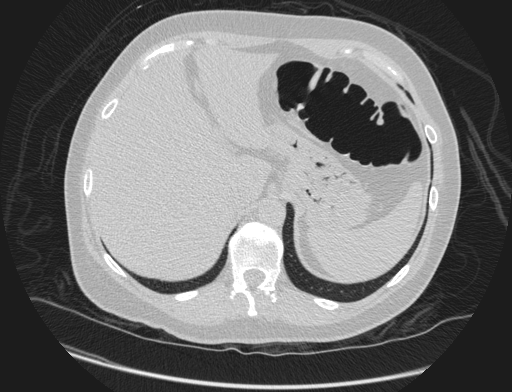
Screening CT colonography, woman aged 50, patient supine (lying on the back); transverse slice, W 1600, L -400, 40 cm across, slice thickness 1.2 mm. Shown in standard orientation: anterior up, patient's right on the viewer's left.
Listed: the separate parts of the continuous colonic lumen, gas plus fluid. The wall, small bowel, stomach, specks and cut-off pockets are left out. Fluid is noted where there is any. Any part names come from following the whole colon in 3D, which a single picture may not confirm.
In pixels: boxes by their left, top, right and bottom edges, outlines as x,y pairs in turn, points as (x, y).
The slice lies about 17 cm above the top of the iliac crests. Colon lumen: one piece.
1. Splenic flexure running into the transverse colon, on the patient's left: outline (290,62,312,65,308,93,316,87,325,68,329,70,324,83,334,72,345,75,348,81,341,91,346,94,352,84,359,86,365,92,359,104,369,99,373,102,377,108,369,120,378,114,378,126,385,122,383,105,394,103,420,142,417,157,409,160,407,151,398,163,363,164,351,158,349,151,335,149,332,136,327,141,320,139,306,126,309,117,299,116,304,101,296,102,288,110,279,102,277,71); 3.6 cm wide.
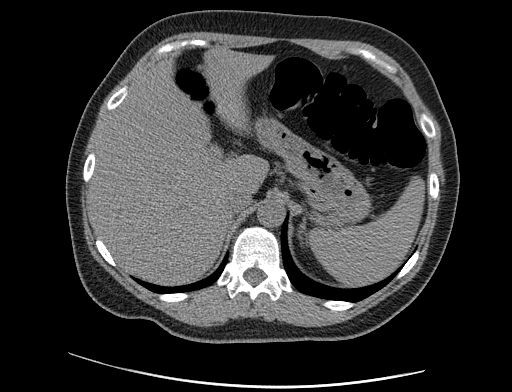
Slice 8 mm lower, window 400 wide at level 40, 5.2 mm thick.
3 separate pieces of colon lumen.
1. Hepatic flexure, on the patient's right: (l=182, t=76, r=201, b=91); 1.2 cm wide.
2. Transverse colon, on the patient's left: outline (287,59,301,60,314,66,318,72,319,81,317,83,315,79,310,86,306,86,292,104,284,108,278,108,273,103,271,96,277,80,278,65); 2.6 cm wide.
3. Splenic flexure running into the transverse colon, on the patient's left: outline (331,75,344,81,336,94,338,99,348,86,362,91,364,97,354,108,357,110,365,101,371,104,369,109,374,113,363,122,366,125,373,119,369,124,371,130,377,128,379,115,389,113,388,102,403,102,424,142,421,158,412,165,391,163,386,145,379,137,383,161,379,156,373,163,369,151,367,160,362,162,358,155,350,155,350,144,345,151,334,144,335,131,329,137,320,135,309,122,314,113,306,110,317,101); 3.0 cm wide.
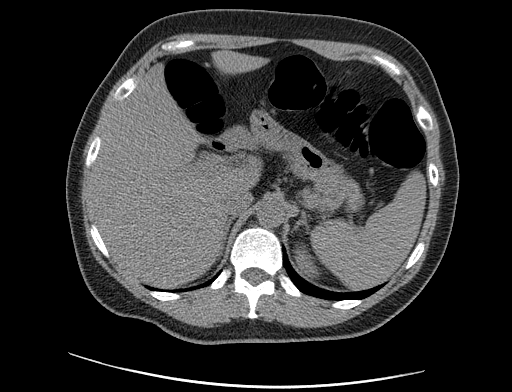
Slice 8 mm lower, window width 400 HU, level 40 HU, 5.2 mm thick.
7 separate pieces of colon lumen.
1. Hepatic flexure, on the patient's right: (l=167, t=60, r=214, b=106); 2.8 cm wide.
2. Hepatic flexure, on the patient's right: outline (217,96,219,97,223,108,223,111,219,116,199,121,192,118,189,114,190,108); 1.5 cm wide.
3. Hepatic flexure running into the ascending colon, on the patient's right: (l=203, t=122, r=217, b=128); 0.5 cm wide.
4. Transverse colon, on the patient's left: (l=270, t=56, r=316, b=108); 2.9 cm wide.
5. Transverse colon, on the patient's left: (l=315, t=82, r=324, b=103); 0.6 cm wide.
6. Splenic flexure running into the transverse colon, on the patient's left: outline (344,94,352,94,356,100,350,109,343,112,343,115,347,117,358,108,361,109,362,112,358,118,362,119,356,123,348,141,340,135,341,123,328,127,325,125,325,118,323,117,325,112,330,110); 1.3 cm wide.
7. Descending colon running into the splenic flexure, on the patient's left: (l=372, t=104, r=424, b=166); 3.6 cm wide.